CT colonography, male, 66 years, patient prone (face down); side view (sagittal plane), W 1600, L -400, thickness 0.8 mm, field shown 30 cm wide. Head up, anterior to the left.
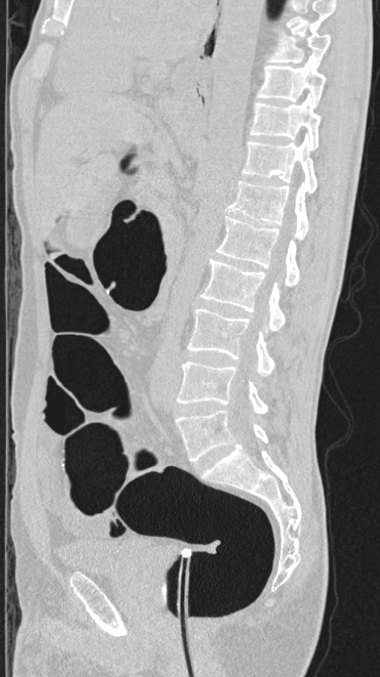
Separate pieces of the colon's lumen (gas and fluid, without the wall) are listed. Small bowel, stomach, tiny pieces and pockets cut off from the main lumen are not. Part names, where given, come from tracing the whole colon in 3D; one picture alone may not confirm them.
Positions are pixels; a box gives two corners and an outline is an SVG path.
The plane lies in the midline. 8 separate pieces of colon lumen.
Colonic loop at outline M47 262L68 282L83 287L94 297L106 313L108 326L105 330L94 334L71 330L57 332L53 329L46 282Z: 3.6 cm wide, no fluid. Colonic loop at x1=52 y1=335 x2=129 y2=417: 4.2 cm wide, gas only. Colonic loop at x1=65 y1=423 x2=127 y2=514: 4.5 cm wide, no fluid. Colonic loop at x1=94 y1=201 x2=165 y2=309: 5.0 cm wide, no fluid. Colonic loop at outline M172 466L208 488L257 506L270 524L273 556L265 584L253 601L228 614H189L191 557L193 552L215 554L221 544L219 539L204 544L141 534L117 510L118 498L129 482L150 472L162 473Z: 5.2 cm wide, filled with gas. Colonic loop at x1=136 y1=451 x2=155 y2=469: 1.2 cm wide, gas-filled, no fluid. Rectum at outline M179 558L180 560L176 579L177 585L175 591V615L168 607H164L163 605V586H167L169 584V570Z: 1.1 cm wide, fluid fills about 20%, contrast-tagged, about 280 HU, up to 5 mm deep, fluid at x1=163 y1=586 x2=168 y2=607. Colonic loop at x1=181 y1=559 x2=186 y2=616: 0.3 cm wide, filled with gas.